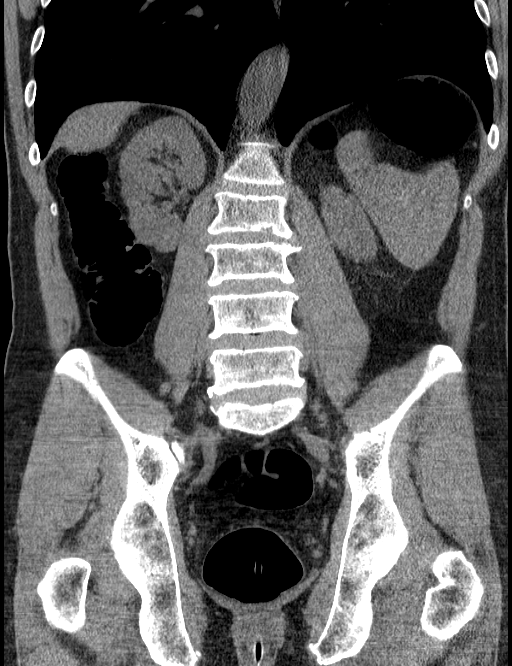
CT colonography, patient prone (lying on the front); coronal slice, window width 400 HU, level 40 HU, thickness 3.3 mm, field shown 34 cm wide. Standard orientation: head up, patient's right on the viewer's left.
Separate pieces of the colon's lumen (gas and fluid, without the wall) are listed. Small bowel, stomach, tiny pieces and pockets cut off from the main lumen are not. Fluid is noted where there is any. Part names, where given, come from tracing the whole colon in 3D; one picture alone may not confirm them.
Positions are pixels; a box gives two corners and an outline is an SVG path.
5 separate pieces of colon lumen.
1. Hepatic flexure running into the ascending colon, on the patient's right: outline M93 155L102 160L104 170L97 193L114 208L118 221L132 236L131 243L124 244L123 252L127 254L138 246L148 253L147 262L134 266L133 274L142 276L149 269L145 273L147 278L154 273L159 276L157 309L130 341L94 322L93 312L100 302L96 295L108 278L100 272L97 259L80 264L74 245L76 230L66 201L69 196L62 193L58 181L59 177L73 176L60 170L66 159H90Z; 3.5 cm wide.
2. Rectum, near the midline: x1=204 y1=530 x2=301 y2=600; 4.5 cm wide.
3. Rectosigmoid region, near the midline: outline M274 452L291 453L302 460L301 463L308 468L311 489L306 499L298 504L279 507L255 506L243 499L250 485L262 478L276 483L280 481L281 473L267 467L269 456Z; 2.1 cm wide.
4. Rectosigmoid region, near the midline: x1=248 y1=454 x2=261 y2=469; 0.9 cm wide.
5. Descending colon near the left colic (splenic) flexure, on the patient's left: x1=370 y1=81 x2=472 y2=153; 4.3 cm wide.